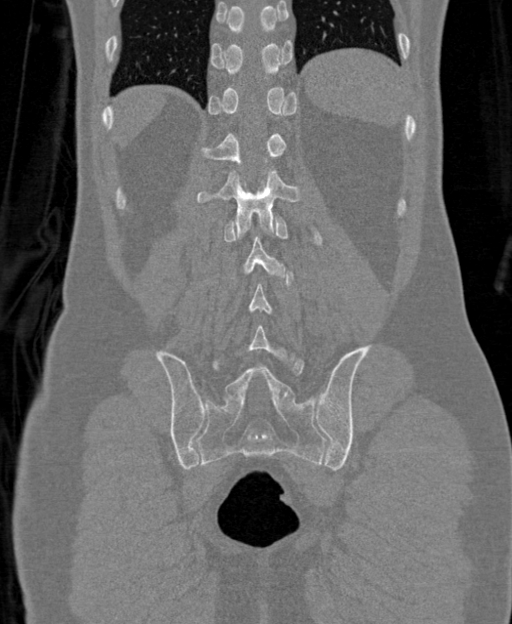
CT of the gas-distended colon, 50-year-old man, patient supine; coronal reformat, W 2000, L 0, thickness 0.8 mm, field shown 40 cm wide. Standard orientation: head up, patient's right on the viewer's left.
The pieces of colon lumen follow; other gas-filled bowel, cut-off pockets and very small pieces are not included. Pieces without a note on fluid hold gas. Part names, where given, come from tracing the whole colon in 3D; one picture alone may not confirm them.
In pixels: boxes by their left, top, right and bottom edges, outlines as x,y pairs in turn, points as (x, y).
The open lumen of the colon shows in one place.
1. Rectum, near the midline: (l=218, t=472, r=298, b=546); 4.6 cm wide.